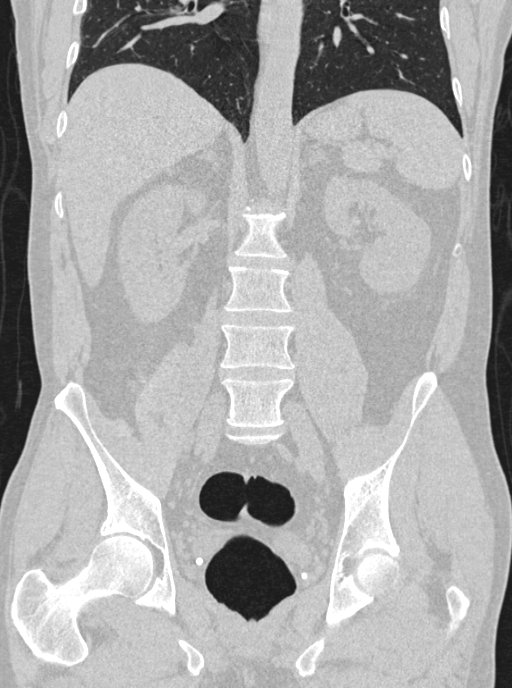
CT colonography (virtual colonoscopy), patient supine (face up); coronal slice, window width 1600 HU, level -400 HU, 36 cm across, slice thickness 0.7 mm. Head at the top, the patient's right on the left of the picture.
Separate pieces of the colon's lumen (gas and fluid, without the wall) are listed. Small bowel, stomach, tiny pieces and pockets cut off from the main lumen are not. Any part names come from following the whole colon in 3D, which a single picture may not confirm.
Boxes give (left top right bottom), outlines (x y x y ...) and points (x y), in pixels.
Colon lumen: 2 pieces.
1. Sigmoid colon near the rectum, near the midline: (200 472 293 525); 3.1 cm wide; gas only.
2. Rectum, near the midline: (206 537 295 620); 5.0 cm wide; filled with gas.